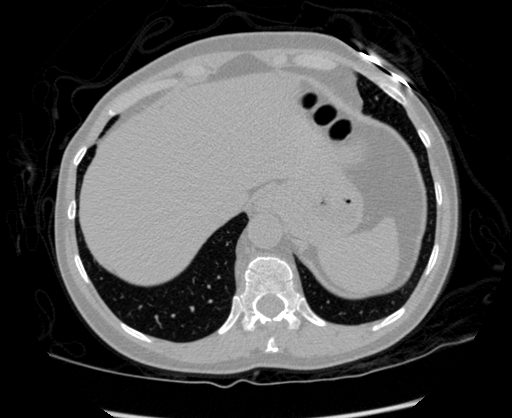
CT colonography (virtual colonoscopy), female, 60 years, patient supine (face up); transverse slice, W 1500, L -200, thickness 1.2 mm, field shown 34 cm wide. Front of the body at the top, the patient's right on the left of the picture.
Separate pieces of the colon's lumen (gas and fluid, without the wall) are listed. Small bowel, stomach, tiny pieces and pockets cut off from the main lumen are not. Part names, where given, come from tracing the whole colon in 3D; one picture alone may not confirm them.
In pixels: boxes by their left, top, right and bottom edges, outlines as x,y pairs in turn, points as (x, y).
Level: about 16 cm above the top of the iliac crests. The open lumen of the colon shows in 3 places.
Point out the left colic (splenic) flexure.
On the patient's left, (l=303, t=94, r=315, b=107), 0.7 cm wide, no fluid; on the patient's left, (l=315, t=106, r=335, b=124), 1.1 cm wide, gas-filled, no fluid; on the patient's left, (l=330, t=120, r=349, b=138), 1.0 cm wide, gas only.